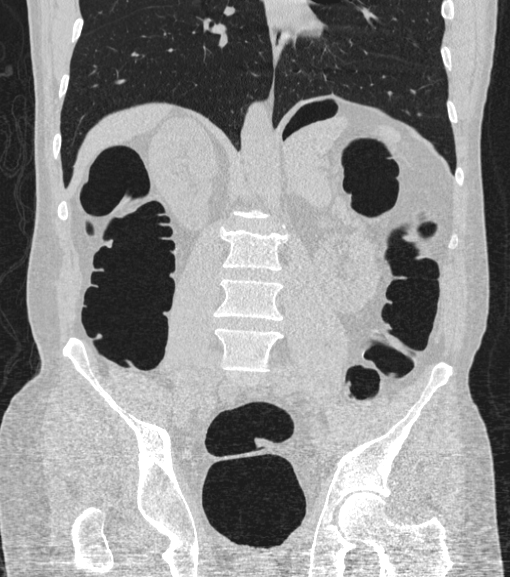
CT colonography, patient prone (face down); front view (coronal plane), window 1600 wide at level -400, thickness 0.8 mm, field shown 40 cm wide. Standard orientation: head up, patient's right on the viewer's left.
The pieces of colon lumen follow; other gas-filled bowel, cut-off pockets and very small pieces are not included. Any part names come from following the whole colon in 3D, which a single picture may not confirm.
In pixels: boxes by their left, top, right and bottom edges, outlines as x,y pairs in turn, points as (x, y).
The open lumen of the colon shows in 9 places.
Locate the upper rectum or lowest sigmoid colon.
Near the midline, (l=205, t=403, r=293, b=455), 3.4 cm wide, no fluid.
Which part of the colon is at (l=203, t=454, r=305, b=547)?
Rectum, 6.9 cm wide, gas only.
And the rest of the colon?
Hepatic flexure, on the patient's right, (l=80, t=147, r=149, b=215), 3.7 cm wide, gas-filled, no fluid.
Ascending colon near the cecum, on the patient's right, (l=82, t=201, r=174, b=369), 5.6 cm wide, gas only.
Descending colon near the splenic flexure, on the patient's left, (l=342, t=139, r=398, b=216), 3.8 cm wide, gas-filled, no fluid.
Sigmoid-descending junction, on the patient's left, (l=346, t=366, r=379, b=399), 2.1 cm wide, gas only.
Transverse colon, on the patient's left, outline (378,343,394,349,410,360,413,366,411,369,400,376,393,371,385,373,371,359,365,358,364,355,368,349), 1.8 cm wide, filled with gas.
Transverse colon, on the patient's left, (l=382, t=230, r=438, b=350), 3.5 cm wide, filled with gas.
Descending colon, on the patient's left, (l=419, t=222, r=435, b=236), 0.9 cm wide, gas-filled, no fluid.